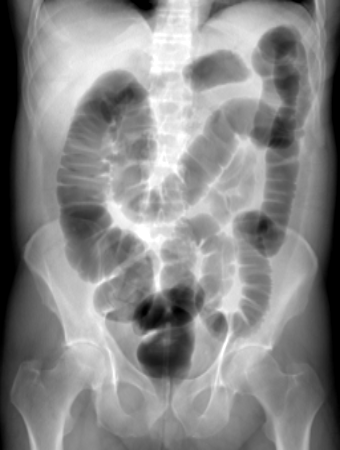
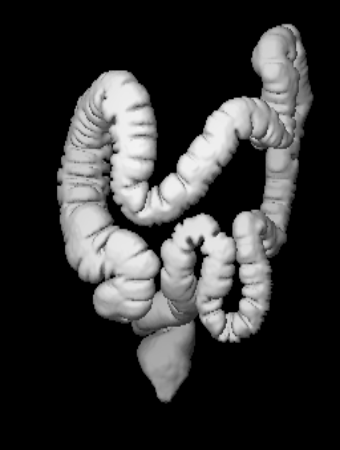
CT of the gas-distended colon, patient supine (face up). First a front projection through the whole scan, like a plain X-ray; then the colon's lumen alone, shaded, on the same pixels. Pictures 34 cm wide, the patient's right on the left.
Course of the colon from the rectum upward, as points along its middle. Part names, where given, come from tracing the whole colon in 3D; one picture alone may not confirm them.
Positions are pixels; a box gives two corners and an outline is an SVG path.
Rectum: (x=168, y=393), (x=180, y=356), (x=175, y=326), (x=157, y=318).
Rectosigmoid region: (x=157, y=318), (x=156, y=309), (x=184, y=307).
Sigmoid colon: (x=184, y=307), (x=185, y=293), (x=178, y=263), (x=193, y=230), (x=221, y=251), (x=211, y=286), (x=212, y=318), (x=245, y=321), (x=261, y=287), (x=251, y=250), (x=246, y=231).
Junction of the sigmoid and descending colon: (x=246, y=231), (x=263, y=230), (x=274, y=236), (x=277, y=215).
Descending colon: (x=277, y=215), (x=283, y=177), (x=283, y=147), (x=294, y=113), (x=287, y=81), (x=292, y=63).
Left colic (splenic) flexure: (x=292, y=63), (x=278, y=44), (x=273, y=63).
Transverse colon: (x=273, y=63), (x=279, y=97), (x=265, y=133), (x=264, y=124), (x=235, y=116), (x=215, y=148), (x=194, y=180), (x=167, y=207), (x=132, y=202), (x=129, y=166), (x=132, y=127), (x=130, y=118).
Hepatic flexure: (x=130, y=118), (x=117, y=91), (x=102, y=107).
Ascending colon: (x=102, y=107), (x=89, y=134), (x=76, y=169), (x=82, y=207), (x=87, y=239), (x=99, y=252).
Cecum-ascending junction: (x=99, y=252), (x=133, y=260).
Cecum: (x=133, y=260), (x=128, y=294), (x=119, y=297).
Length along the centre, lowest rectum to cecum: 168 cm. It holds 1,720 mL of gas and 50 mL of fluid. The largest share of the fluid, 20 mL, is in the ascending colon. The lumen is widest in the ascending colon (4.1 cm). The splenic flexure is 17 cm and the hepatic flexure 12 cm above the iliac crests.